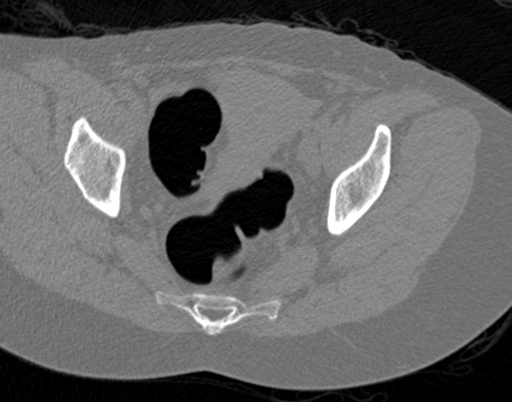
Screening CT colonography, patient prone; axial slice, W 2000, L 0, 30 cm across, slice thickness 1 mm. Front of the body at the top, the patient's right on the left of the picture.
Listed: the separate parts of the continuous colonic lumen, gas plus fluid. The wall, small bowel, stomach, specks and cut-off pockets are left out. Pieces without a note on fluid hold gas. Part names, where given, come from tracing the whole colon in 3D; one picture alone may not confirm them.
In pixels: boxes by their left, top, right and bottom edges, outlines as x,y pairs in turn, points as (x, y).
Height: about 10 cm below the top of the iliac crests. Colon lumen: 2 pieces.
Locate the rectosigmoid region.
Outline (265,171,286,175,292,185,281,221,271,228,261,226,251,235,234,223,238,247,229,255,214,255,208,282,194,282,181,275,167,251,167,236,173,226,190,217,212,216,227,196,261,180), 3.0 cm wide.
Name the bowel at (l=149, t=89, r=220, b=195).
Sigmoid colon, 3.3 cm wide.